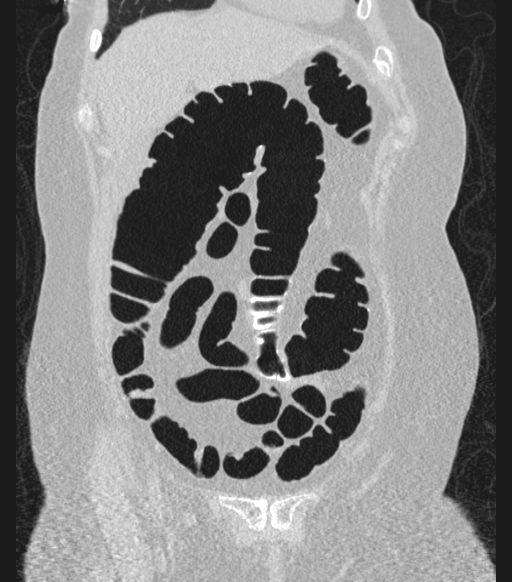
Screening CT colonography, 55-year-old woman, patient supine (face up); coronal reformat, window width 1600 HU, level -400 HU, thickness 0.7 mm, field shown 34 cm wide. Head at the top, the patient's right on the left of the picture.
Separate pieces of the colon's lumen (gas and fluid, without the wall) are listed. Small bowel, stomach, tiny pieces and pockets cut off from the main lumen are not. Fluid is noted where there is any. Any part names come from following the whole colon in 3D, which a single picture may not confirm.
Positions are pixels; a box gives two corners and an outline is an SVG path.
Colon lumen: 9 pieces.
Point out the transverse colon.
Stretch from the transverse colon to the ascending colon, across the midline, outline M255 81L282 87L283 109L291 99L302 104L304 124L313 122L322 139V151L314 156L323 162L313 194L315 214L292 272L257 274L251 267L254 250L272 249L255 243L256 235L270 232L256 222L257 181L267 170L261 143L254 149V169L241 173L237 187L218 186L217 210L195 241L194 254L172 279L159 280L165 285L158 300L114 288L112 267L159 279L113 257L126 198L141 187L144 170L157 163L149 157L156 137L173 138L165 127L179 116L194 123L185 107L197 104L199 93L222 103L217 87L245 84L251 96Z, 5.2 cm wide; near the midline, x1=250 y1=297 x2=281 y2=328, 1.8 cm wide, part gas, part fluid; near the midline, x1=251 y1=279 x2=286 y2=295, 1.1 cm wide; near the midline, outline M264 335H271L273 337L274 351L281 360L285 359V364L287 366L286 368L291 376L289 379H272L271 377L262 374L261 367L258 364V359L262 353V347L266 343Z, 1.5 cm wide, gas, with bright residue at its wall; on the patient's left, outline M337 253L352 259L362 273L353 279L364 287L367 295L365 302H356L366 309V324L363 329H351L361 333V342L352 351L342 349L348 358L339 368L294 376L285 348L293 336L304 340L307 337L302 325L309 318L305 312L308 299L336 296L334 292L317 291L315 286L324 269H342L332 261Z, 3.0 cm wide; on the patient's left, outline M324 52L335 59L336 67L340 70L338 77L344 75L350 81L345 87L347 90L358 85L365 92L370 119L349 136L340 134L336 129L337 121L328 123L322 117L320 108L309 95L312 85L305 83L306 69L316 65L318 63L313 59Z, 2.3 cm wide; on the patient's left, x1=354 y1=131 x2=368 y2=143, 0.5 cm wide.
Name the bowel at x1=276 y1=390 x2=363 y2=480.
Sigmoid colon near the descending colon, 2.1 cm wide.
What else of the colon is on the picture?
Upper cecum or lowest ascending colon, on the patient's right, outline M112 293L114 295L129 299L130 301L143 304L147 308L146 312L140 315L137 319L132 320L131 322H123L122 320L115 317L111 309Z, 1.4 cm wide.